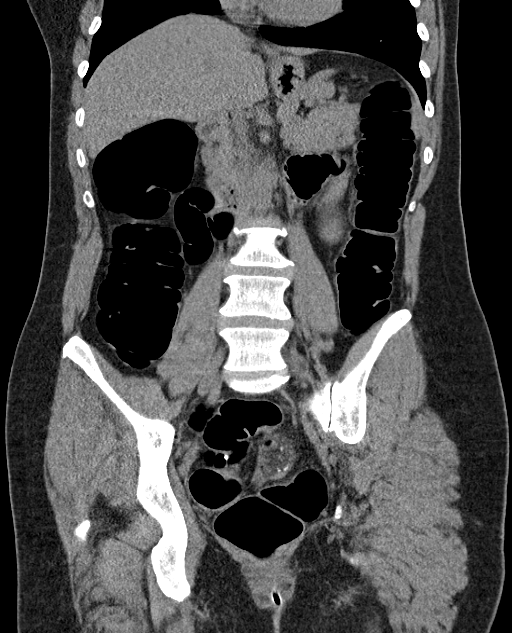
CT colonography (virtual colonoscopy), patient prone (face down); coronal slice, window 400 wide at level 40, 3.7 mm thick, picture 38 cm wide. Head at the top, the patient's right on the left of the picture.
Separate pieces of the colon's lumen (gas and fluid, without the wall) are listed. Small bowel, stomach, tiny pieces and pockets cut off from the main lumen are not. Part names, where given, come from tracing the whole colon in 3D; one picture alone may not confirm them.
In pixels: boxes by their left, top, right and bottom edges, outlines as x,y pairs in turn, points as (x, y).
Colon lumen: 9 pieces.
Transverse colon near the hepatic flexure, on the patient's right, at (l=94, t=121, r=195, b=218): 4.4 cm wide, gas-filled, no fluid. Stretch from the ascending colon to the cecum, on the patient's right, at (l=99, t=225, r=183, b=357): 4.0 cm wide, filled with gas. Cecum, on the patient's right, at (l=121, t=352, r=145, b=365): 0.6 cm wide, gas-filled, no fluid. Sigmoid colon, on the patient's right, at (l=190, t=470, r=236, b=507): 2.4 cm wide, gas only. Sigmoid colon, near the midline, at outline (231,400,272,404,278,411,278,421,259,422,254,426,252,433,247,426,243,425,241,430,245,436,234,438,237,443,244,444,241,449,213,447,205,438,206,430,214,419,224,416,221,409): 2.1 cm wide, filled with gas. Rectum, near the midline, at outline (250,498,263,501,299,523,299,533,264,551,244,548,219,534,215,525,221,515,242,500): 3.7 cm wide, filled with gas. Rectosigmoid region at outline (310,472,316,473,320,478,325,494,325,503,311,519,305,519,299,513,274,502,263,494,271,488,287,488,296,483,297,478,302,473): 2.6 cm wide, filled with gas. Descending colon near the sigmoid colon, on the patient's left, at (l=337, t=234, r=393, b=327): 2.9 cm wide, filled with gas. Descending colon running into the splenic flexure, on the patient's left, at (l=356, t=85, r=414, b=231): 3.4 cm wide, filled with gas.